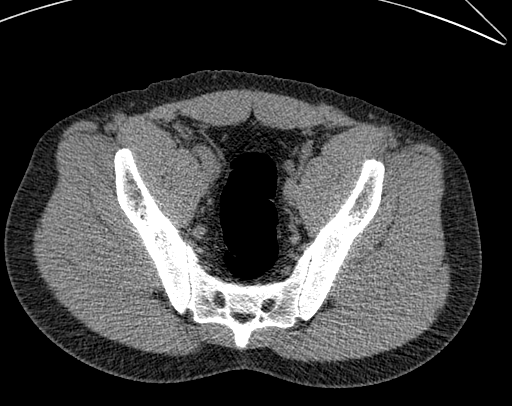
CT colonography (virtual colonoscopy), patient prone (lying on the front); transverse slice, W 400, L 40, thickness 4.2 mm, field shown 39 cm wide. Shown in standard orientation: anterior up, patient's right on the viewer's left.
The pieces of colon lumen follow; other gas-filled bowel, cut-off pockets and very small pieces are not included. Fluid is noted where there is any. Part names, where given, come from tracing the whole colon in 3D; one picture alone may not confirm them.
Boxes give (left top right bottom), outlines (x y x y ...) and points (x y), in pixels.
Height: about 8 cm below the iliac crests. The open lumen of the colon shows in one place.
1. Sigmoid colon near the rectum, near the midline: (221 155 276 274); 3.7 cm wide.